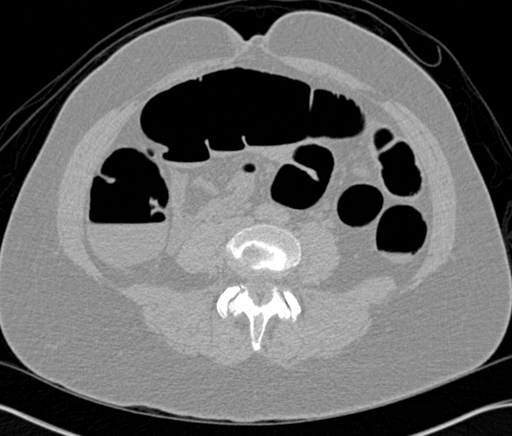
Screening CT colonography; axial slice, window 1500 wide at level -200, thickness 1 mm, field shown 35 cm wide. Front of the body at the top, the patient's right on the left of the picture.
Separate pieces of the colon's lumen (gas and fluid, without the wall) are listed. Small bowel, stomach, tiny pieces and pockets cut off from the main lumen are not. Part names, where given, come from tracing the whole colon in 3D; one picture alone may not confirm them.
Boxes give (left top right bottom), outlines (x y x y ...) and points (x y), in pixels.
The fluid lies against the back wall of the bowel, so the patient is supine (face up).
Height: about 2 cm above the top of the iliac crests. The open lumen of the colon shows in 7 places.
Ascending colon, on the patient's right, at (86 149 167 267): 4.6 cm wide, 40% of it is fluid, not tagged, about 30 HU, up to 33 mm deep, fluid at (86 220 166 267). Transverse colon, across the midline, at outline (235 68 304 83 309 87 309 111 316 90 330 92 337 99 341 95 358 108 362 127 352 135 306 135 279 144 249 144 242 134 243 147 233 150 211 148 205 138 207 161 186 168 167 164 162 155 169 147 150 138 142 128 141 115 146 104 174 86 190 80 201 82 205 75): 4.8 cm wide, under 5% fluid, untagged (50 HU), fluid at (164 159 204 168). Sigmoid colon, on the patient's left, at outline (308 145 328 150 332 157 332 169 317 200 307 207 295 208 275 200 271 189 279 170 288 164 305 172 314 181 320 180 315 169 298 162 294 157 301 146): 2.6 cm wide, gas-filled, no fluid. Sigmoid-descending junction, on the patient's left, at (338 185 382 225): 2.6 cm wide, gas only. Sigmoid colon, on the patient's left, at (375 129 391 147): 0.9 cm wide, no fluid. Descending colon, on the patient's left, at (376 206 425 261): 3.3 cm wide, fluid fills about 15%, not tagged, about 10 HU, up to 8 mm deep, fluid at (382 250 413 261). Sigmoid colon, on the patient's left, at (379 142 420 195): 2.4 cm wide, no fluid.